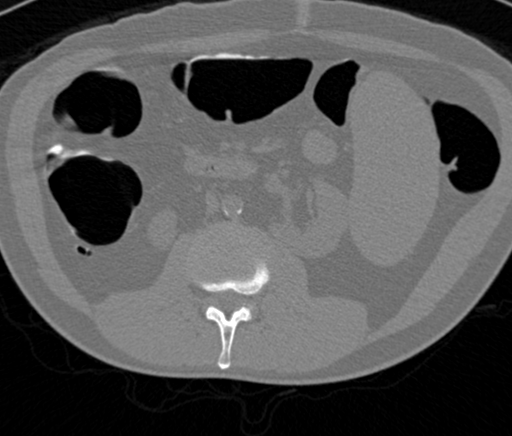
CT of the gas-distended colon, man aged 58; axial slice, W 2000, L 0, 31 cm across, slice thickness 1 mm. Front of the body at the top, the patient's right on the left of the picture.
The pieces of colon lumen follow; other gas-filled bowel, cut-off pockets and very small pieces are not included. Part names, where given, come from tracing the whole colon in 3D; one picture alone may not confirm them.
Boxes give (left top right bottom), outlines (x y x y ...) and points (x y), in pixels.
The fluid lies against the anterior wall of the bowel, so the patient is prone (lying on the front).
Height: about 5 cm above the iliac crests. Colon lumen: 6 pieces.
1. Colon, on the patient's right: (49 145 141 244); 4.3 cm wide; 5% of it is fluid, tagged (520 HU), up to 9 mm deep, fluid at (49 145 90 159).
2. Colon, on the patient's right: (54 67 140 136); 3.3 cm wide; filled with gas.
3. Colon, on the patient's right: (172 64 184 88); 0.7 cm wide; no fluid.
4. Colon, near the midline: (188 52 311 122); 3.8 cm wide; 5% of it is fluid, tagged bright, near 390 HU, up to 7 mm deep, fluid at (191 53 270 63).
5. Colon, on the patient's left: outline (349 61 354 62 358 67 354 73 354 82 347 93 343 122 337 124 317 105 314 93 319 80 327 70); 2.0 cm wide; filled with gas.
6. Colon, on the patient's left: (432 102 499 191); 2.7 cm wide; no fluid.